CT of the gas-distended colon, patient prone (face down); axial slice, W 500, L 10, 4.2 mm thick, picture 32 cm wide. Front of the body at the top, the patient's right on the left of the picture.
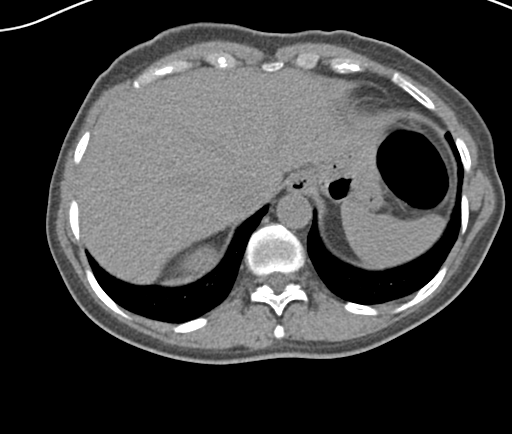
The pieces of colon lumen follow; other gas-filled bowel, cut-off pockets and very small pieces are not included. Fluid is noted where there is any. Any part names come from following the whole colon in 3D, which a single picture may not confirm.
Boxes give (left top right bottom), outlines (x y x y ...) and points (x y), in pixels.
Height: about 17 cm above the iliac crests. The open lumen of the colon shows in one place.
Splenic flexure, on the patient's left, at (379 134 446 206): 3.6 cm wide.